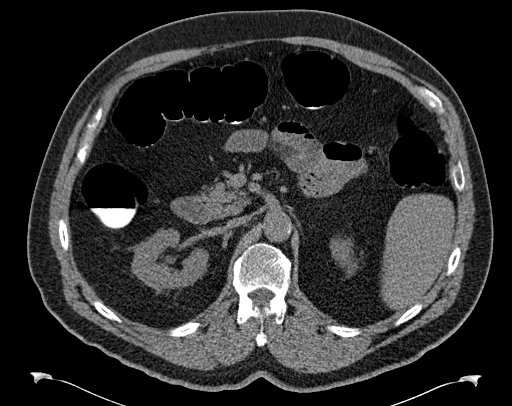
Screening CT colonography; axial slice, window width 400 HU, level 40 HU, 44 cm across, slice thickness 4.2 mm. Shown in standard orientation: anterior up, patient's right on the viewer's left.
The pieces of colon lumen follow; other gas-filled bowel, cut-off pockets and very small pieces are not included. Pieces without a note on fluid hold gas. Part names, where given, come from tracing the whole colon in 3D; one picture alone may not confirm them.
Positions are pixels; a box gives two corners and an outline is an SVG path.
Patient supine: fluid settles along the posterior wall.
Level: about 12 cm above the top of the iliac crests. 4 separate pieces of colon lumen.
| Part | Side | Place | Width | Content |
| --- | --- | --- | --- | --- |
| ascending colon | on the patient's right | x1=83 y1=165 x2=133 y2=227 | 3.8 cm | about 30% fluid, contrast-tagged, about 430 HU, up to 20 mm deep, fluid at x1=92 y1=205 x2=133 y2=227 |
| transverse colon near the hepatic flexure | on the patient's right | outline M240 63L258 66L266 80L264 97L242 119L229 121L225 111L216 120L209 115L201 119L193 112L187 115L182 108L180 117L170 118L161 110L162 131L144 145L131 141L114 120L116 110L122 109L123 96L140 80L182 72L191 85V75L200 69H217L222 77L225 68L235 71Z | 3.7 cm | gas-filled; some tagged residue lies along the wall |
| transverse colon | on the patient's left | x1=285 y1=53 x2=347 y2=105 | 4.1 cm | gas |
| descending colon | on the patient's left | x1=391 y1=133 x2=443 y2=185 | 3.4 cm | gas |